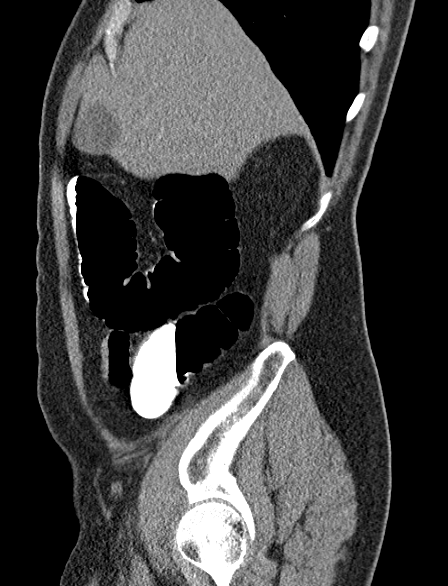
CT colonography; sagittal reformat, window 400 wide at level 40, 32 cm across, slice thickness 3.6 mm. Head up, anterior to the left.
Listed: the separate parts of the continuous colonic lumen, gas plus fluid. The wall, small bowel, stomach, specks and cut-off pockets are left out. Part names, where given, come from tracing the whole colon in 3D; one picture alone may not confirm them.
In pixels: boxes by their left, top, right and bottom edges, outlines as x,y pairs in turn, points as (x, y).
The fluid lies against the front wall of the bowel, so the patient is prone (lying on the front).
The plane lies 12 cm right of the midline. Colon lumen: 3 pieces.
Colon at outline (211,175,222,178,226,188,220,193,228,192,232,203,233,215,222,218,234,220,237,231,235,246,225,248,237,254,231,280,212,298,150,326,109,325,93,310,88,294,92,286,82,272,69,183,74,177,95,182,123,205,136,255,120,286,126,289,140,274,151,292,163,258,184,264,156,218,156,205,167,199,154,192,159,182): 4.4 cm wide, under 5% fluid, tagged bright, near 870 HU, up to 9 mm deep, fluid at (l=68, t=177, r=79, b=222). Colon at outline (207,306,214,306,236,330,232,341,227,346,218,341,215,344,217,353,204,359,196,369,183,369,180,374,183,378,177,383,133,381,132,368,144,342,161,327,177,326,179,321,189,317,197,320,198,313): 3.4 cm wide, fluid fills about 45%, contrast-tagged, about 910 HU, up to 33 mm deep, fluid at (l=132, t=326, r=178, b=383). Colon at (l=219, t=295, r=250, b=327): 1.7 cm wide, no fluid.